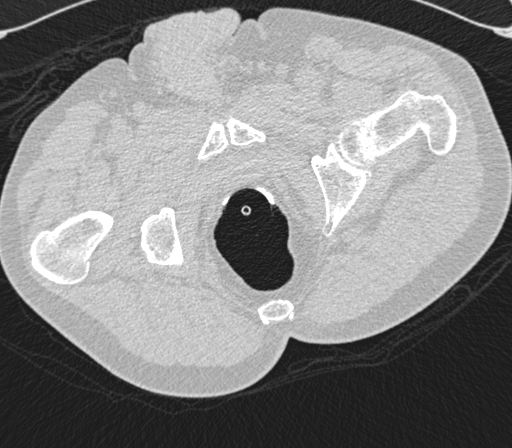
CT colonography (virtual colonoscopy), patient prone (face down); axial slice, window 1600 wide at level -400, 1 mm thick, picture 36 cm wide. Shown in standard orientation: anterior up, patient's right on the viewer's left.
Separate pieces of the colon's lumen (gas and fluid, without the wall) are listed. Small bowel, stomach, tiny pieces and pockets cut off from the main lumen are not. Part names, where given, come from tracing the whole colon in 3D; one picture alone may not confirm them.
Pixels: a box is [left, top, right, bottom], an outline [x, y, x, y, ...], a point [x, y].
The slice lies about 17 cm below the iliac crests. One piece of colon lumen.
1. Rectum, near the midline: [214, 189, 293, 289]; 4.8 cm wide; gas, with bright residue at its wall.